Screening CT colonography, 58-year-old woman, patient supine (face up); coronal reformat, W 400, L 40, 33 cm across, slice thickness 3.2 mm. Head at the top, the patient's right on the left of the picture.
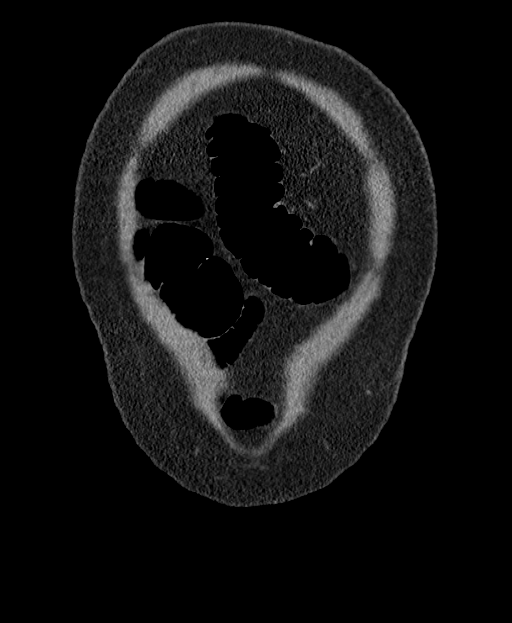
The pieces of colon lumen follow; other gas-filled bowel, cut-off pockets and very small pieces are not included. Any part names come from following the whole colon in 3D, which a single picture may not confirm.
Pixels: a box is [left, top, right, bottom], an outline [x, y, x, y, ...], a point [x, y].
The open lumen of the colon shows in 3 places.
1. Colonic loop, on the patient's right: [140, 184, 195, 216]; 2.0 cm wide; gas-filled, no fluid.
2. Colonic loop, on the patient's right: outline [168, 225, 194, 229, 209, 242, 210, 253, 196, 264, 194, 275, 215, 258, 227, 266, 239, 286, 241, 302, 237, 315, 216, 335, 204, 335, 181, 319, 179, 310, 161, 294, 165, 281, 160, 279, 156, 286, 149, 277, 146, 258, 153, 234]; 3.9 cm wide; no fluid.
3. Colonic loop, near the midline: outline [226, 117, 266, 131, 274, 144, 278, 156, 271, 163, 281, 175, 274, 184, 282, 191, 271, 209, 282, 207, 286, 216, 297, 218, 296, 231, 310, 233, 309, 248, 316, 238, 327, 238, 334, 263, 343, 260, 346, 278, 325, 298, 301, 301, 292, 293, 276, 293, 272, 284, 248, 273, 244, 257, 227, 246, 217, 209, 224, 195, 216, 184, 223, 175, 213, 168, 221, 155, 208, 150, 217, 136, 209, 135, 210, 128]; 3.9 cm wide; gas only.